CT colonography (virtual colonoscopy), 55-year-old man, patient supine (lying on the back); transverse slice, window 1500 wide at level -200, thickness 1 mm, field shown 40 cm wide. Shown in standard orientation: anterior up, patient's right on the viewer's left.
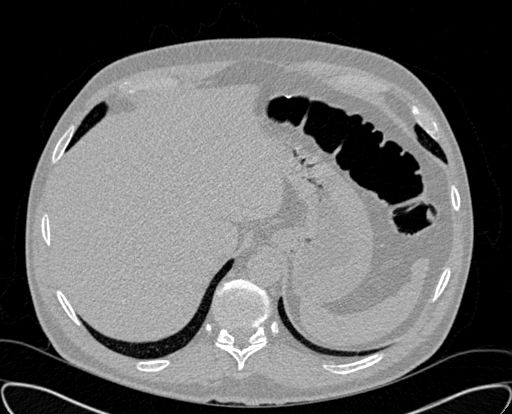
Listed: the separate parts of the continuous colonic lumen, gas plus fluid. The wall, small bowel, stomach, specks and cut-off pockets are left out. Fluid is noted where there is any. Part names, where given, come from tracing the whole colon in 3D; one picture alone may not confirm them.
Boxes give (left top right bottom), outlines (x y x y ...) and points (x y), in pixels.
Level: about 19 cm above the top of the iliac crests. The open lumen of the colon shows in 2 places.
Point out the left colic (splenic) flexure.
Left colic (splenic) flexure running into the transverse colon, on the patient's left, outline (280 97 300 97 342 110 348 117 358 115 362 125 372 125 372 133 381 133 379 148 391 141 401 148 400 156 406 152 412 156 418 165 413 173 420 176 421 191 390 203 375 190 360 185 350 170 341 168 337 162 342 142 329 152 305 132 308 107 296 125 287 118 281 121 268 115 270 102), 3.5 cm wide; on the patient's left, (394 205 429 233), 1.6 cm wide.
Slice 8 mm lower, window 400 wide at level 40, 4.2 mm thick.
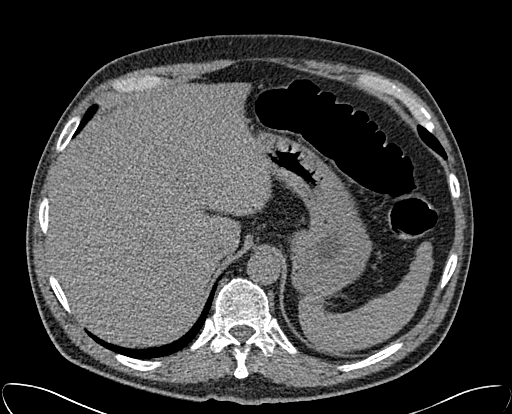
The open lumen of the colon shows in 2 places.
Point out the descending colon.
On the patient's left, (392 200 436 232), 2.5 cm wide.
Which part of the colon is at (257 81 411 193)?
Left colic (splenic) flexure running into the transverse colon, 3.7 cm wide.
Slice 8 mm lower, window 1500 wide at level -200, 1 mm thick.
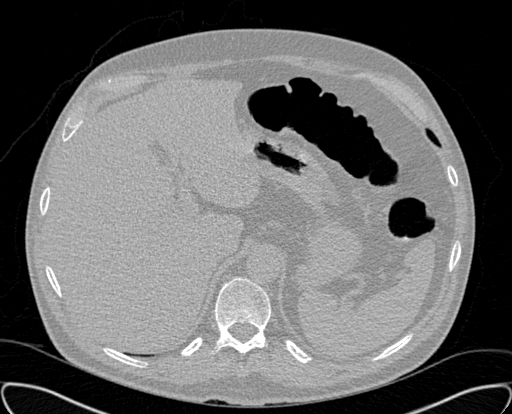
2 separate pieces of colon lumen.
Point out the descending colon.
On the patient's left, (389 198 433 241), 2.8 cm wide, 5% of it is fluid, up to 5 mm deep, fluid at (397 235 411 241).
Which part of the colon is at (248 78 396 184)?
Transverse colon near the left colic (splenic) flexure, 3.6 cm wide.